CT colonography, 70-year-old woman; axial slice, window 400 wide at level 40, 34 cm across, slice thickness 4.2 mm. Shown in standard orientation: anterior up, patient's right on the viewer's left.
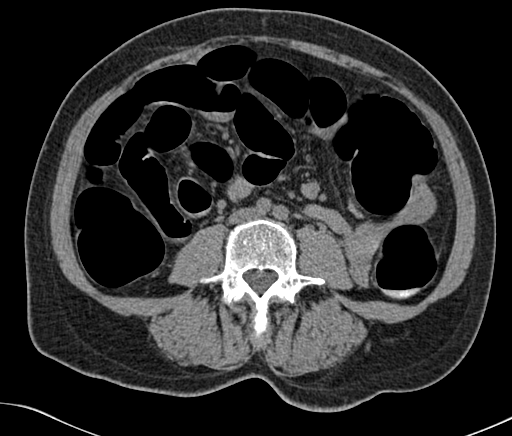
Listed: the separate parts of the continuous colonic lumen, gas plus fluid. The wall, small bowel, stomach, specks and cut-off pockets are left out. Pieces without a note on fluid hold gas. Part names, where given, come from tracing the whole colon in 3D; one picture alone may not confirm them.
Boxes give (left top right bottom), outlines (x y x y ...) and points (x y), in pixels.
Patient supine (face up): fluid settles along the posterior wall.
Level: about 3 cm above the top of the iliac crests. 3 separate pieces of colon lumen.
1. Ascending colon, on the patient's right: (76 189 163 285); 4.7 cm wide.
2. Transverse colon, on the patient's left: outline (371 97 377 102 388 98 402 104 427 131 434 153 430 168 409 174 405 201 383 212 369 209 358 198 353 164 360 148 354 147 349 157 337 148 340 134 352 123 354 108); 4.4 cm wide.
3. Descending colon, on the patient's left: (378 227 434 297); 2.6 cm wide; about 10% fluid, about 140 HU, up to 8 mm deep, fluid at (381 286 419 297).
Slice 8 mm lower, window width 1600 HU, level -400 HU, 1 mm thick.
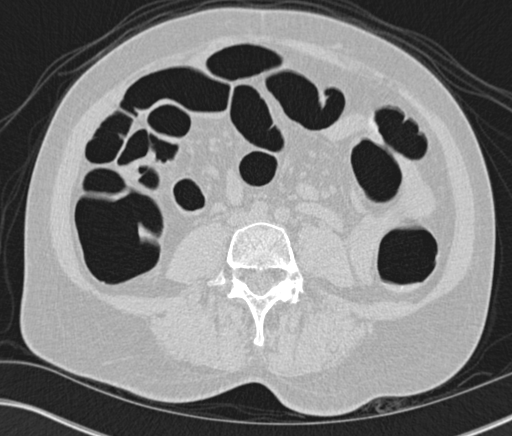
Colon lumen: 5 pieces.
1. Ascending colon, on the patient's right: (75 193 161 283); 3.9 cm wide.
2. Ascending colon near the cecum, on the patient's right: (84 169 124 192); 1.5 cm wide.
3. Transverse colon, on the patient's left: (351 140 400 200); 2.7 cm wide.
4. Transverse colon, on the patient's left: outline (382 109 395 110 403 116 402 123 409 120 416 125 416 134 422 136 426 143 425 150 420 157 411 158 406 156 386 142 376 121 376 113); 1.9 cm wide.
5. Descending colon, on the patient's left: (378 230 436 291); 3.7 cm wide; 10% of it is fluid, untagged (80 HU), up to 8 mm deep, fluid at (383 280 419 291).
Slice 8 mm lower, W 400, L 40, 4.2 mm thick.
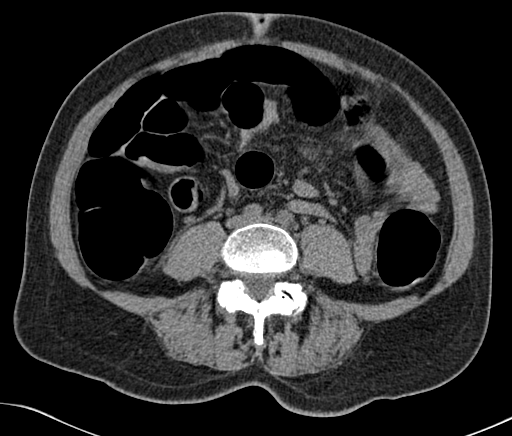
The open lumen of the colon shows in 2 places.
1. Ascending colon near the cecum, on the patient's right: (77 161 171 278); 4.1 cm wide.
2. Descending colon near the sigmoid colon, on the patient's left: (379 211 438 283); 3.5 cm wide.